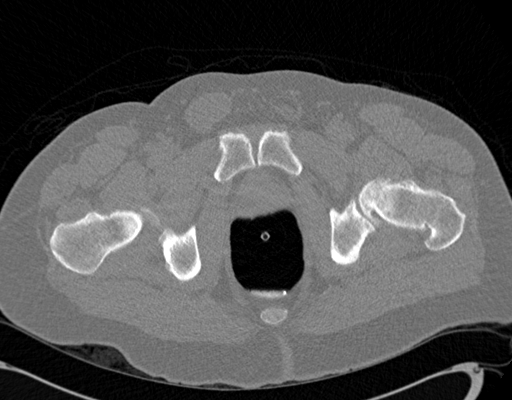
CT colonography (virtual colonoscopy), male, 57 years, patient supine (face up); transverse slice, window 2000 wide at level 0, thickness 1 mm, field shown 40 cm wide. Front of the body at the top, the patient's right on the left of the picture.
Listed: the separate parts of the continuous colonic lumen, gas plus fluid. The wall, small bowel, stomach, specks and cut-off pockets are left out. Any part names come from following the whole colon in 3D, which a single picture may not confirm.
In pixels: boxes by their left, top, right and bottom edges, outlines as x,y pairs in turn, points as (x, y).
Level: about 18 cm below the top of the iliac crests. The open lumen of the colon shows in one place.
| Part | Side | Place | Width | Content |
| --- | --- | --- | --- | --- |
| loop of colon | near the midline | (l=230, t=211, r=303, b=289) | 5.4 cm | gas, with bright residue at its wall |